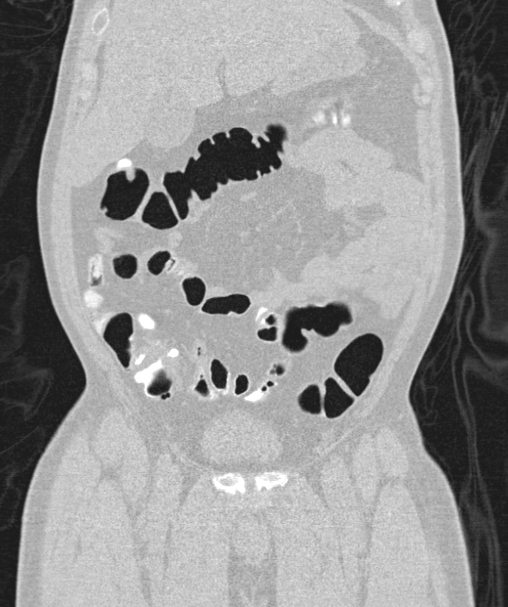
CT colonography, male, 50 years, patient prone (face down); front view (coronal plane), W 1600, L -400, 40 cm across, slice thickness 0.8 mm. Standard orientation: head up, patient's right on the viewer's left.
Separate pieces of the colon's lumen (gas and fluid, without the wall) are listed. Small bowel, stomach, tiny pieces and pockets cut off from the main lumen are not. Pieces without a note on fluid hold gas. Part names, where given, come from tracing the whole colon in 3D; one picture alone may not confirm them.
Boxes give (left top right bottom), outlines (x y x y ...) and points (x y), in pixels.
Colon lumen: 9 pieces.
1. Transverse colon, on the patient's right: (101 170 147 219); 2.7 cm wide.
2. Colon, on the patient's right: outline (153 360 165 361 167 376 171 381 168 396 165 398 158 398 156 395 148 394 146 385 142 382 138 382 136 378 137 375 142 374 141 373 145 367 149 367 151 365); 1.9 cm wide; part gas, part fluid.
3. Cecum, on the patient's right: (139 315 153 328); 0.8 cm wide; filled with fluid, tagged (750 HU).
4. Transverse colon, on the patient's right: (143 192 177 228); 2.1 cm wide.
5. Transverse colon, near the midline: outline (271 126 280 127 284 132 281 150 276 150 279 166 275 168 270 164 269 171 262 174 257 169 252 179 228 177 225 183 217 181 215 190 204 199 191 188 186 199 187 212 182 218 164 184 166 174 183 174 190 159 196 161 201 156 200 144 206 139 214 144 216 134 224 133 229 138 232 129 241 128 259 148 259 137 270 141 266 133); 3.3 cm wide.
6. Sigmoid colon, on the patient's left: outline (330 304 346 308 349 321 342 321 338 324 337 329 328 335 323 335 313 328 308 330 302 327 300 334 306 341 300 349 291 349 283 343 290 312 308 307 323 308); 2.1 cm wide.
7. Sigmoid colon, on the patient's left: (299 386 319 413); 1.5 cm wide.
8. Sigmoid colon, on the patient's left: outline (329 378 332 379 342 391 352 399 351 403 339 415 333 417 328 417 326 415 324 406 325 395 327 391 326 381); 1.8 cm wide.
9. Sigmoid colon, on the patient's left: outline (367 334 377 337 382 349 375 369 367 377 368 382 357 395 336 372 335 363 347 346 355 339); 2.8 cm wide.